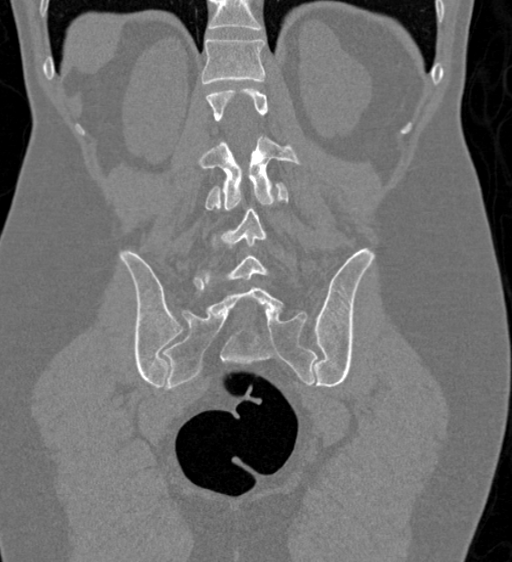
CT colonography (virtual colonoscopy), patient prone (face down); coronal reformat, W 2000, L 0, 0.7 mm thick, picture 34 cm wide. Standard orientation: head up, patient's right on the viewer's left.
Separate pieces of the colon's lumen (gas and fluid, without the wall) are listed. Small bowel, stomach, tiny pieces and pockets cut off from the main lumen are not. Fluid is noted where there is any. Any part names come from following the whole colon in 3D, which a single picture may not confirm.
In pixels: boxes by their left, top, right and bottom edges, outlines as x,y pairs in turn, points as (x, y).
One piece of colon lumen.
Rectum near the sigmoid colon, near the midline, at outline (234,373,260,377,271,384,296,418,293,447,275,471,262,473,239,456,231,457,234,465,254,479,250,488,237,495,191,481,176,450,180,429,191,418,205,411,224,411,239,420,236,409,243,401,262,403,261,397,251,396,252,383,243,394,229,391,226,381): 4.0 cm wide.